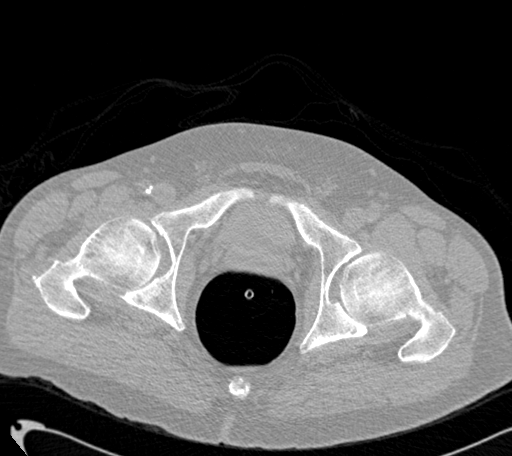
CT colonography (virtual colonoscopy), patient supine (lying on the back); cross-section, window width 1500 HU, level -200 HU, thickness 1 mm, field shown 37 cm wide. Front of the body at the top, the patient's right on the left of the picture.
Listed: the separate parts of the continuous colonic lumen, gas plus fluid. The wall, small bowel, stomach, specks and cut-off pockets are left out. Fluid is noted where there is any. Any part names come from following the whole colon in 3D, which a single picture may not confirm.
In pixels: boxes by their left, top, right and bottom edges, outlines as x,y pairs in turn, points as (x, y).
Height: about 16 cm below the top of the iliac crests. One piece of colon lumen.
1. Rectum, near the midline: (l=196, t=272, r=294, b=364); 6.5 cm wide.